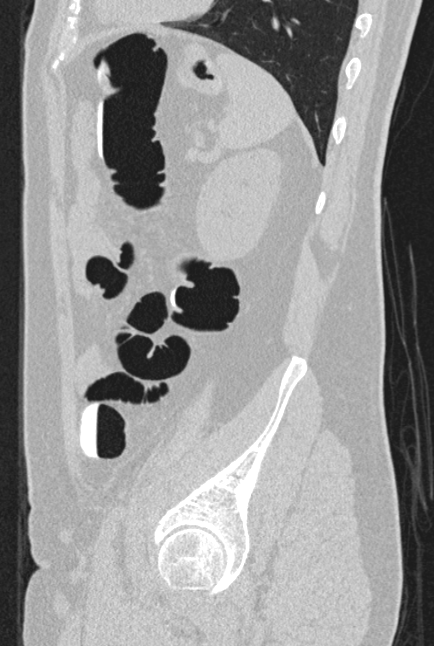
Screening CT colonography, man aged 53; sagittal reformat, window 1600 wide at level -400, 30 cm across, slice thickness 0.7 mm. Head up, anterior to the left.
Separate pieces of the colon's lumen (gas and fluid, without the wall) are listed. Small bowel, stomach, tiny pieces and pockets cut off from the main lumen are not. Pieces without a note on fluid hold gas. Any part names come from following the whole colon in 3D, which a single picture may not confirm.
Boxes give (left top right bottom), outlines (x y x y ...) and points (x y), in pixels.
Patient prone: fluid settles along the front wall.
The plane lies 8 cm left of the midline. 3 separate pieces of colon lumen.
| Part | Place | Width | Content |
| --- | --- | --- | --- |
| junction of the sigmoid and descending colon | (80 404 124 457) | 3.0 cm | fluid fills about 40%, contrast-tagged, about 540 HU, up to 14 mm deep, fluid at (80 404 99 457) |
| descending colon running into the left colic (splenic) flexure | (94 34 166 207) | 3.7 cm | a little fluid, tagged bright, near 570 HU, up to 5 mm deep, fluid at (98 102 104 156) |
| descending colon | (172 260 238 329) | 3.3 cm | gas-filled; some tagged residue lies along the wall |